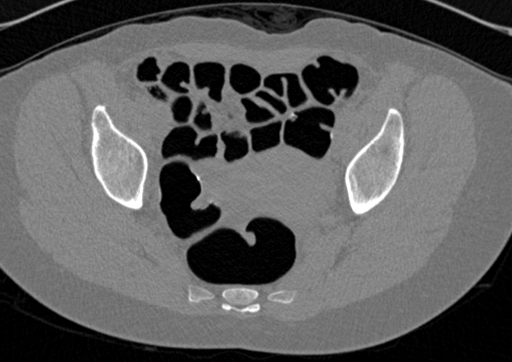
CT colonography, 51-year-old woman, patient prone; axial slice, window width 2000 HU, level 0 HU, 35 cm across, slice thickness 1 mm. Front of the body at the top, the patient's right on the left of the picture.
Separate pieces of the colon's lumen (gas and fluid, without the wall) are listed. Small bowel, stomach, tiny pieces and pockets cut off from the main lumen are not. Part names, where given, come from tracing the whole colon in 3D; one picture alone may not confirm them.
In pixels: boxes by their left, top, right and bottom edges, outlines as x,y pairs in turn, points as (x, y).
Level: about 12 cm below the top of the iliac crests. The open lumen of the colon shows in 4 places.
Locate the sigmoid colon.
On the patient's right, outline (171,163,186,165,199,184,198,194,189,203,193,211,205,210,210,205,219,210,214,222,186,237,175,234,161,207,160,174,162,169), 2.5 cm wide, gas, with bright residue at its wall; sigmoid colon near the rectum, near the midline, (l=187, t=218, r=294, b=283), 3.5 cm wide, filled with gas; on the patient's left, (l=284, t=108, r=333, b=157), 2.1 cm wide, gas-filled, no fluid; on the patient's left, outline (323,56,341,64,352,66,357,75,356,83,348,95,346,87,340,88,338,94,333,87,328,87,327,92,333,98,328,104,321,102,314,96,302,74,303,70,309,65,319,68,318,59), 1.8 cm wide, gas-filled, no fluid.